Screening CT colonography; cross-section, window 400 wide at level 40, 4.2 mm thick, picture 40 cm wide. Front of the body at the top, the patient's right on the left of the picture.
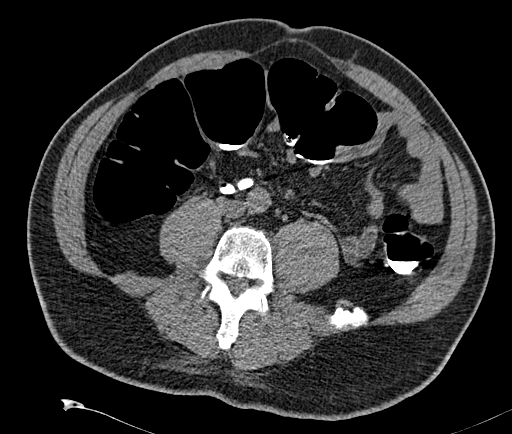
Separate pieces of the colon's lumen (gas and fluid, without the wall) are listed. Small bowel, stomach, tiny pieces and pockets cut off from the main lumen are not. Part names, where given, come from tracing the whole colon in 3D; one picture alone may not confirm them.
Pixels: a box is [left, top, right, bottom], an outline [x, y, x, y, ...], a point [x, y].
The fluid lies against the back wall of the bowel, so the patient is supine (face up).
Height: at the top of the iliac crests. Colon lumen: 6 pieces.
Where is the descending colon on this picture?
On the patient's left, [423, 244, 432, 256], 0.6 cm wide, filled with gas.
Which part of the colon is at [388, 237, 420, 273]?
Sigmoid-descending junction, 2.4 cm wide, about 35% fluid, contrast-tagged, about 1810 HU, up to 12 mm deep, fluid at [389, 258, 417, 273].
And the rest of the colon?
Ascending colon near the cecum, on the patient's right, outline [172, 80, 181, 85, 197, 133, 209, 149, 195, 167, 172, 158, 172, 163, 190, 173, 192, 180, 180, 193, 167, 182, 163, 184, 174, 196, 165, 211, 158, 213, 152, 209, 128, 220, 111, 219, 95, 200, 100, 166, 105, 160, 121, 166, 128, 163, 108, 154, 115, 141, 139, 153, 143, 151, 140, 145, 120, 139, 119, 129, 127, 114, 137, 120, 141, 117, 133, 108, 142, 97], 4.5 cm wide, gas-filled, no fluid.
Cecum, near the midline, [186, 60, 264, 149], 5.2 cm wide, a little fluid, contrast-tagged, about 1330 HU, up to 6 mm deep, fluid at [219, 142, 242, 149].
Transverse colon, on the patient's left, outline [284, 60, 303, 63, 314, 70, 314, 80, 321, 76, 334, 84, 335, 90, 323, 104, 321, 115, 328, 114, 344, 93, 364, 101, 375, 118, 369, 137, 352, 144, 334, 144, 331, 160, 326, 163, 312, 163, 298, 156, 296, 145, 303, 135, 298, 132, 290, 136, 282, 127, 269, 88, 271, 69], 3.8 cm wide, a little fluid, tagged bright, near 470 HU, up to 5 mm deep, fluid at [307, 158, 331, 163].
Sigmoid-descending junction, on the patient's left, [384, 216, 406, 230], 1.1 cm wide, gas-filled, no fluid.
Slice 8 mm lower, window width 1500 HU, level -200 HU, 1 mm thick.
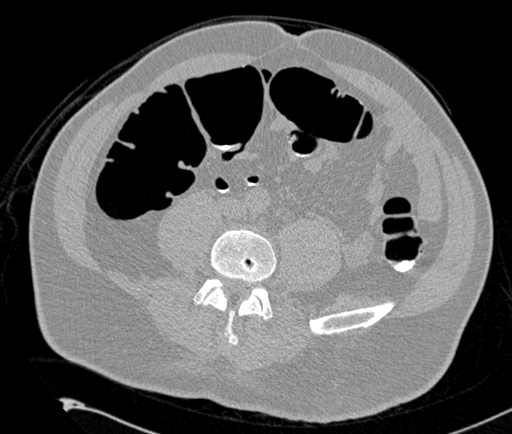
Colon lumen: 8 pieces.
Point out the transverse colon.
On the patient's left, outline [288, 68, 302, 68, 331, 80, 334, 84, 329, 91, 331, 95, 337, 90, 336, 98, 347, 95, 362, 106, 349, 140, 315, 136, 315, 146, 309, 155, 295, 155, 293, 143, 299, 138, 291, 133, 304, 131, 276, 107, 270, 95, 273, 78], 4.1 cm wide, a little fluid, contrast-tagged, about 340 HU, up to 5 mm deep, fluid at [295, 151, 309, 157]; on the patient's left, [357, 112, 371, 137], 0.8 cm wide, gas-filled, no fluid.
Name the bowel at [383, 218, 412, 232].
Sigmoid-descending junction, 1.1 cm wide, no fluid.
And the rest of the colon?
Ascending colon, on the patient's right, outline [170, 85, 181, 89, 205, 144, 203, 157, 196, 166, 181, 159, 176, 163, 179, 169, 193, 174, 193, 181, 178, 194, 167, 190, 164, 196, 171, 201, 164, 208, 149, 209, 131, 218, 110, 216, 100, 206, 96, 193, 106, 163, 115, 160, 107, 155, 115, 142, 131, 150, 136, 147, 133, 142, 120, 139, 120, 131, 131, 113, 137, 115, 149, 97, 154, 93, 166, 94, 165, 87], 4.8 cm wide, gas only.
Cecum, near the midline, outline [246, 66, 254, 68, 260, 77, 261, 113, 243, 148, 225, 159, 224, 153, 237, 151, 243, 144, 238, 141, 225, 150, 216, 147, 185, 84, 190, 79], 5.0 cm wide, under 5% fluid, tagged bright, near 890 HU, up to 5 mm deep, fluid at [216, 144, 233, 150].
Loop of colon, near the midline, [216, 178, 227, 188], 0.6 cm wide, gas, with bright residue at its wall.
Sigmoid-descending junction, on the patient's left, [384, 197, 409, 213], 1.2 cm wide, gas only.
Sigmoid-descending junction, on the patient's left, [386, 236, 421, 271], 2.2 cm wide, 25% of it is fluid, tagged bright, near 1330 HU, up to 10 mm deep, fluid at [390, 259, 414, 271].
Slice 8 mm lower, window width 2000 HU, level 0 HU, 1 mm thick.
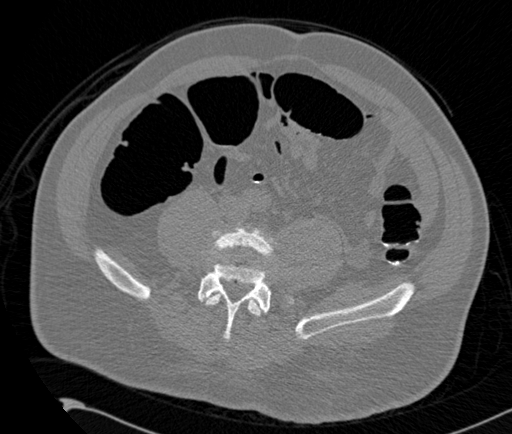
The open lumen of the colon shows in 7 places.
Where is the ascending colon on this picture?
On the patient's right, outline [164, 94, 172, 95, 187, 108, 202, 140, 198, 160, 192, 167, 187, 161, 180, 167, 190, 173, 191, 180, 181, 191, 139, 212, 119, 213, 105, 202, 102, 179, 116, 148, 129, 145, 122, 139, 123, 132, 144, 108, 160, 104, 158, 98], 5.1 cm wide, no fluid.
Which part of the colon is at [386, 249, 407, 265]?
Sigmoid-descending junction, 1.2 cm wide, 20% of it is fluid, tagged (680 HU), up to 5 mm deep, fluid at [390, 260, 400, 265].
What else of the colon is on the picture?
Cecum, near the midline, [188, 76, 257, 144], 4.5 cm wide, filled with gas.
Loop of colon, near the midline, [214, 157, 225, 183], 0.7 cm wide, filled with gas.
Transverse colon, on the patient's left, outline [293, 73, 321, 81, 350, 101, 362, 116, 358, 131, 348, 137, 335, 138, 312, 131, 291, 118, 292, 109, 285, 111, 277, 102, 274, 86, 279, 77], 3.7 cm wide, filled with gas.
Sigmoid-descending junction, on the patient's left, [382, 204, 420, 246], 2.4 cm wide, no fluid.
Sigmoid-descending junction, on the patient's left, [384, 185, 410, 199], 1.1 cm wide, no fluid.